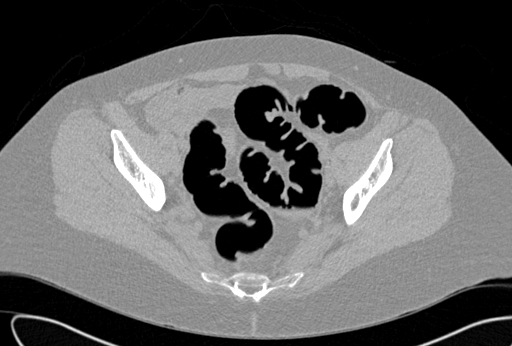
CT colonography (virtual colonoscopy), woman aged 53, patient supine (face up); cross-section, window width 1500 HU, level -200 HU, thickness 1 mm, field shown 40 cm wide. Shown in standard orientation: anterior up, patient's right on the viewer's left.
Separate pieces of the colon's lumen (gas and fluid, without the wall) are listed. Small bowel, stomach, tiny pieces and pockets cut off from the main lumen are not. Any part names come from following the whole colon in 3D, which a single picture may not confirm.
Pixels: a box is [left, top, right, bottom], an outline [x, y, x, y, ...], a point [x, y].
Level: about 9 cm below the iliac crests. Colon lumen: 4 pieces.
Sigmoid colon near the rectum, on the patient's right, at outline [204, 121, 214, 126, 211, 130, 220, 137, 224, 148, 224, 165, 210, 169, 209, 175, 219, 174, 224, 178, 218, 184, 220, 188, 232, 182, 240, 187, 271, 224, 271, 234, 262, 246, 251, 251, 238, 249, 233, 259, 218, 251, 217, 233, 230, 223, 253, 226, 256, 222, 250, 218, 253, 212, 233, 216, 206, 213, 197, 206, 183, 179, 185, 160, 191, 150, 190, 135]: 2.6 cm wide, no fluid. Sigmoid colon, near the midline, at outline [260, 86, 275, 89, 284, 99, 284, 109, 276, 97, 273, 100, 276, 107, 263, 112, 269, 123, 276, 117, 283, 119, 280, 127, 290, 123, 289, 129, 279, 139, 284, 140, 295, 130, 305, 139, 294, 148, 295, 151, 308, 143, 316, 149, 320, 167, 312, 167, 310, 172, 319, 174, 321, 182, 313, 205, 291, 204, 288, 207, 288, 189, 303, 192, 303, 188, 290, 179, 290, 168, 295, 160, 285, 158, 284, 148, 277, 151, 265, 140, 249, 137, 237, 121, 237, 97, 246, 89]: 2.4 cm wide, no fluid. Sigmoid colon, near the midline, at outline [249, 148, 252, 149, 246, 154, 247, 157, 251, 157, 256, 153, 262, 153, 267, 159, 266, 164, 269, 168, 264, 173, 263, 183, 269, 180, 272, 172, 279, 175, 283, 183, 279, 198, 283, 200, 284, 207, 281, 204, 271, 205, 257, 193, 254, 193, 249, 188, 248, 182, 244, 180, 240, 163, 242, 154]: 1.9 cm wide, filled with gas. Sigmoid colon, on the patient's left, at [296, 85, 364, 132]: 2.3 cm wide, gas only.
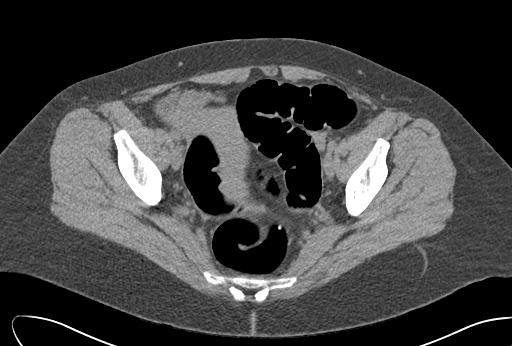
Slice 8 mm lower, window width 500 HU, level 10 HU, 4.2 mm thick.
Colon lumen: 3 pieces.
Sigmoid colon, on the patient's right, at [185, 139, 219, 211]: 2.1 cm wide, gas only. Upper rectum or lowest sigmoid colon, near the midline, at [213, 222, 283, 271]: 1.9 cm wide, no fluid. Sigmoid colon, on the patient's left, at outline [266, 80, 278, 87, 306, 88, 309, 98, 316, 86, 334, 87, 353, 104, 347, 122, 333, 126, 324, 120, 319, 128, 305, 126, 303, 117, 300, 122, 296, 120, 297, 107, 293, 103, 285, 116, 276, 108, 273, 112, 251, 111, 255, 117, 288, 123, 286, 135, 298, 129, 309, 138, 303, 148, 313, 145, 320, 179, 319, 195, 312, 204, 301, 191, 291, 190, 287, 185, 286, 173, 295, 171, 297, 164, 283, 167, 278, 161, 282, 151, 273, 156, 266, 154, 259, 148, 262, 143, 252, 140, 242, 128, 239, 97]: 2.6 cm wide, gas only.
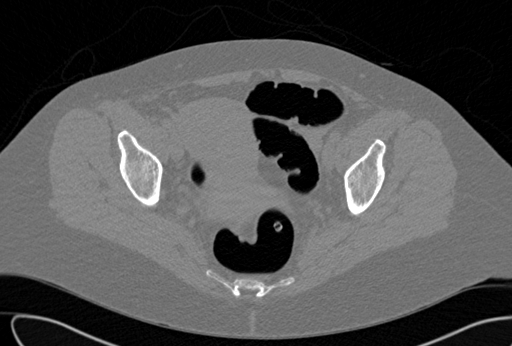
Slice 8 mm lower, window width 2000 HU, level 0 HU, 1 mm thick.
The open lumen of the colon shows in 4 places.
Sigmoid colon, on the patient's right, at [192, 168, 203, 182]: 0.8 cm wide, gas only. Upper rectum or lowest sigmoid colon, near the midline, at outline [270, 211, 286, 217, 292, 228, 292, 243, 286, 261, 276, 270, 265, 272, 236, 271, 221, 263, 214, 252, 217, 234, 225, 229, 236, 236, 240, 243, 254, 245, 258, 239, 259, 220, 264, 213]: 2.8 cm wide, no fluid. Sigmoid colon, on the patient's left, at [246, 82, 342, 125]: 2.5 cm wide, no fluid. Sigmoid colon, on the patient's left, at outline [259, 118, 283, 125, 305, 141, 313, 155, 318, 174, 315, 184, 309, 190, 296, 190, 290, 185, 289, 176, 299, 175, 301, 170, 296, 166, 290, 169, 281, 167, 278, 160, 283, 156, 282, 151, 266, 155, 259, 148, 261, 140, 257, 137, 254, 127, 254, 120]: 2.3 cm wide, filled with gas.